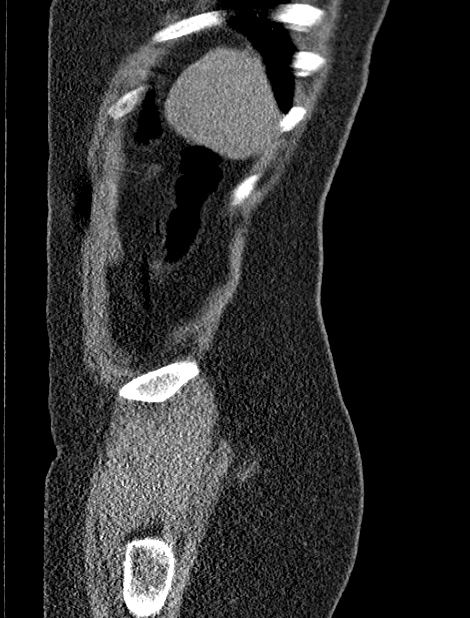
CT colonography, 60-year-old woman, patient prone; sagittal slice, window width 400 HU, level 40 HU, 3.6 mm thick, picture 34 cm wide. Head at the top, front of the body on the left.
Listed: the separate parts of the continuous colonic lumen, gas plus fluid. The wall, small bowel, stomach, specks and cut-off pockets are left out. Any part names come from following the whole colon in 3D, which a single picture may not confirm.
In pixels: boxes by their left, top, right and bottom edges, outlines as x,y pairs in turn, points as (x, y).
The plane lies 11 cm left of the midline. Colon lumen: one piece.
1. Colon: outline (189,150,212,155,216,159,211,163,219,175,211,187,198,194,187,207,188,209,185,210,184,207,185,209,186,206,179,186,181,180,187,175,183,171,182,166,186,159,184,154); 2.1 cm wide; no fluid.